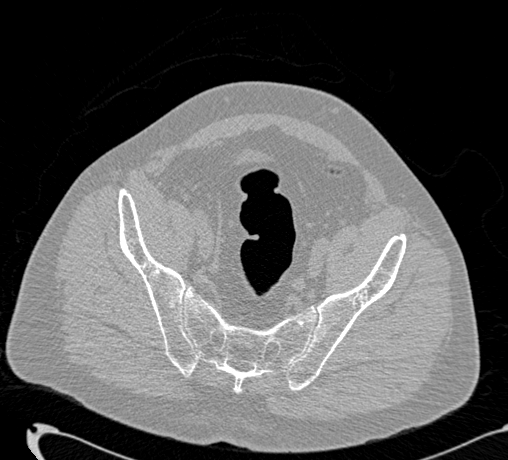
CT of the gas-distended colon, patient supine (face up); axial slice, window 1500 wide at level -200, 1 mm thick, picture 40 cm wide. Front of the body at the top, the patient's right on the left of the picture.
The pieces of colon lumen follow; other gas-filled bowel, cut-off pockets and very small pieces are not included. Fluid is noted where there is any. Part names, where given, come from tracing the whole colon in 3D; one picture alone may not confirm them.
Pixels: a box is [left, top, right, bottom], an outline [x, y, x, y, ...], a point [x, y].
The slice lies about 8 cm below the top of the iliac crests. One piece of colon lumen.
1. Rectum near the sigmoid colon, near the midline: [240, 170, 294, 294]; 3.4 cm wide.